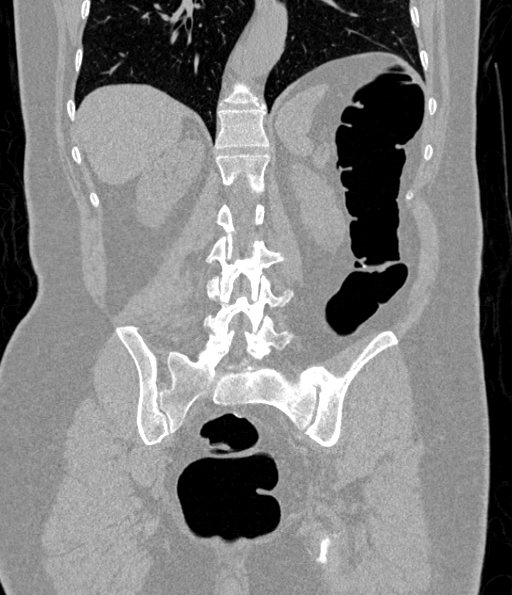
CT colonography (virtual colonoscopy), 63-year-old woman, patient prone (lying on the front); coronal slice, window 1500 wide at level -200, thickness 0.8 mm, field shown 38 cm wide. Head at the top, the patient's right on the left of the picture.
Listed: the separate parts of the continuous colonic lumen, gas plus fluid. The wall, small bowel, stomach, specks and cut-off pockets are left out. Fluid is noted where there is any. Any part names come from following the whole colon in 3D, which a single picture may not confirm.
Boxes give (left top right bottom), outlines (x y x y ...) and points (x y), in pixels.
The open lumen of the colon shows in 4 places.
1. Rectum: (178 455 279 540); 5.6 cm wide.
2. Upper rectum or lowest sigmoid colon, near the midline: (201 414 257 450); 2.3 cm wide.
3. Descending colon, on the patient's left: outline (399 263 406 267 406 276 401 286 385 302 378 301 372 314 350 333 340 334 335 331 327 320 326 307 345 279 353 272 381 273); 3.0 cm wide.
4. Descending colon near the splenic flexure, on the patient's left: outline (383 74 408 76 409 80 399 81 419 87 423 112 412 137 394 144 396 149 403 149 405 156 394 199 398 211 398 259 366 263 367 257 357 257 351 246 350 224 358 218 347 208 345 193 349 189 343 185 341 175 353 167 337 167 336 132 341 125 352 126 341 119 346 108 364 107 359 99 353 100 355 94); 4.4 cm wide.